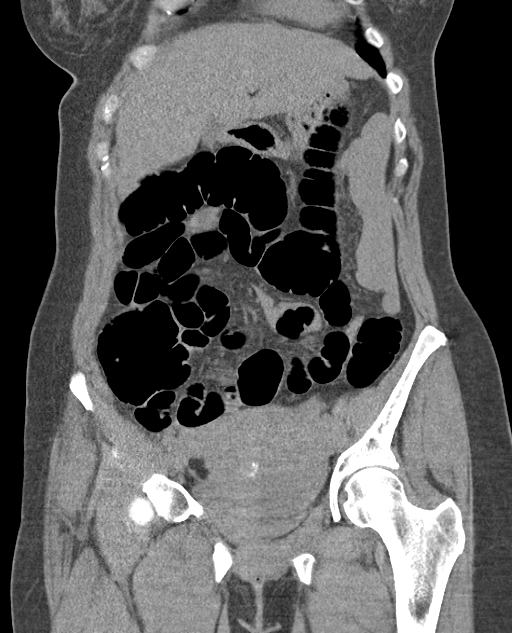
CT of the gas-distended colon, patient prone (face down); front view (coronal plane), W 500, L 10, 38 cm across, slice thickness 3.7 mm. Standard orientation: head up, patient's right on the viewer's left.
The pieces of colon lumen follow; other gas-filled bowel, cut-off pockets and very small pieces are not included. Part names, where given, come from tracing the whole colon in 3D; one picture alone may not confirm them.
Pixels: a box is [left, top, right, bottom], an outline [x, y, x, y, ...], a point [x, y].
Colon lumen: 8 pieces.
1. Cecum, on the patient's right: [99, 302, 187, 403]; 4.4 cm wide; a trace of fluid.
2. Transverse colon, on the patient's right: outline [230, 148, 250, 152, 248, 162, 256, 155, 276, 168, 285, 203, 284, 215, 277, 224, 266, 229, 257, 227, 250, 211, 235, 207, 235, 195, 230, 206, 223, 202, 210, 204, 211, 192, 208, 190, 204, 196, 201, 183, 196, 181, 199, 206, 188, 211, 183, 201, 182, 218, 170, 219, 164, 214, 162, 221, 147, 230, 142, 228, 136, 234, 128, 231, 122, 209, 149, 181, 183, 173, 201, 154, 211, 156, 215, 165, 218, 153]; 3.5 cm wide; gas-filled, no fluid.
3. Sigmoid colon, near the midline: [239, 350, 281, 403]; 2.9 cm wide; gas only.
4. Transverse colon, on the patient's left: [260, 232, 339, 294]; 3.7 cm wide; gas-filled, no fluid.
5. Transverse colon, on the patient's left: outline [305, 180, 315, 182, 313, 184, 314, 194, 318, 191, 318, 184, 320, 184, 323, 188, 325, 186, 324, 182, 328, 182, 323, 191, 324, 193, 321, 195, 322, 197, 324, 196, 327, 198, 327, 201, 324, 204, 326, 201, 325, 197, 323, 199, 323, 202, 320, 204, 316, 202, 313, 203, 315, 201, 313, 197, 310, 203, 306, 202, 307, 198, 305, 194, 301, 191, 302, 185, 304, 185, 307, 182]; 0.8 cm wide; gas-filled, no fluid.
6. Transverse colon, on the patient's left: [302, 207, 331, 228]; 1.4 cm wide; gas only.
7. Transverse colon near the left colic (splenic) flexure, on the patient's left: [314, 129, 334, 149]; 0.9 cm wide; filled with gas.
8. Junction of the sigmoid and descending colon, on the patient's left: outline [370, 319, 391, 320, 393, 330, 399, 334, 399, 339, 396, 341, 398, 346, 395, 352, 390, 348, 387, 349, 387, 355, 392, 357, 388, 365, 374, 370, 376, 374, 367, 383, 356, 385, 348, 376, 349, 363, 351, 360, 359, 364, 362, 362, 354, 354, 353, 349, 356, 345, 365, 343, 364, 340, 358, 339, 358, 336, 365, 322]; 2.3 cm wide; gas-filled, no fluid.